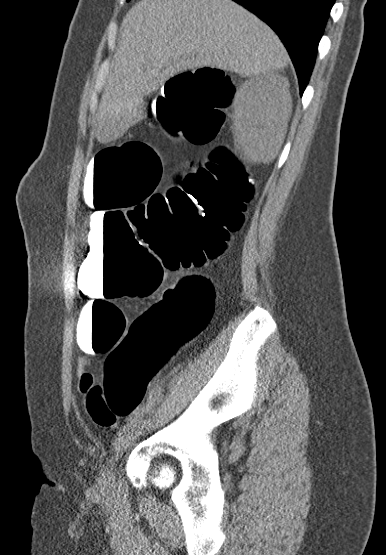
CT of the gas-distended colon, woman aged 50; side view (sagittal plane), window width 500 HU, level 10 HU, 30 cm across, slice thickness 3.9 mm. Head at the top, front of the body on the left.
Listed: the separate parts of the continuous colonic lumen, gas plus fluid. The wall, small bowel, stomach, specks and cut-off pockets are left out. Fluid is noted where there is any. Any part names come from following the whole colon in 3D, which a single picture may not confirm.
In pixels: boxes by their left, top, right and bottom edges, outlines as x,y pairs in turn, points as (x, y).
Patient prone (face down): fluid settles along the anterior wall.
The plane lies 7 cm right of the midline. 6 separate pieces of colon lumen.
1. Sigmoid colon: (l=77, t=300, r=124, b=352); 3.4 cm wide; 35% of it is fluid, tagged bright, near 710 HU, up to 15 mm deep, fluid at (l=77, t=300, r=95, b=352).
2. Cecum: outline (118,211,137,244,161,267,161,279,145,295,92,296,78,283,90,252,91,215) (without the non-lumen island at outline (104,245,105,248,109,251,109,262,114,265,113,267,115,269,115,271,112,273,114,277,109,282,111,285,109,288,103,286,104,283,102,265)); 3.4 cm wide; about 30% fluid, tagged bright, near 2210 HU, up to 22 mm deep, fluid at (l=78, t=212, r=105, b=296).
3. Transverse colon: (l=83, t=142, r=161, b=208); 4.5 cm wide; 10% of it is fluid, tagged (610 HU), up to 10 mm deep, fluid at (l=83, t=162, r=95, b=207).
4. Sigmoid colon: outline (190,278,203,279,211,286,213,303,207,323,168,355,146,383,134,407,124,414,116,413,105,391,107,358,128,336,138,318,162,301,168,290,173,291); 3.8 cm wide.
5. Ascending colon near the cecum: outline (219,151,228,154,251,187,250,196,241,201,244,208,238,211,242,220,233,229,225,223,221,225,227,239,222,240,224,247,215,255,209,256,202,248,204,260,200,264,190,260,183,265,179,260,175,268,166,266,128,213,142,205,143,218,147,220,149,202,159,195,173,216,167,194,178,188,196,214,204,217,204,208,183,183,200,169,218,182,219,177,208,164,223,166,211,159); 3.6 cm wide; gas, with bright residue at its wall.
6. Transverse colon running into the right colic (hepatic) flexure: (l=152, t=69, r=233, b=143); 3.5 cm wide; a little fluid, contrast-tagged, about 590 HU, up to 4 mm deep, fluid at (l=152, t=100, r=156, b=114).